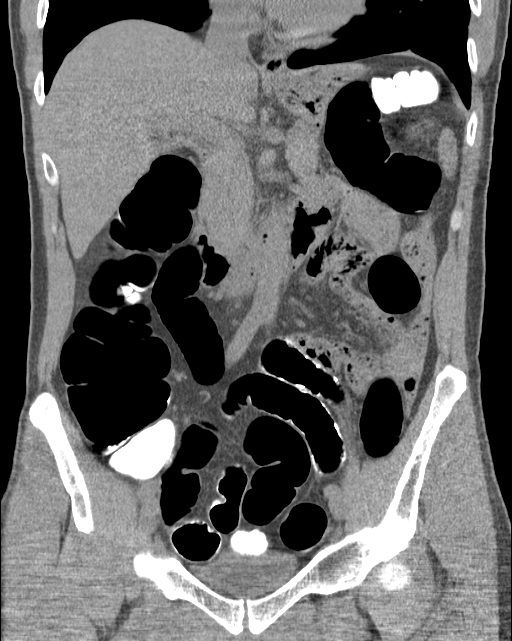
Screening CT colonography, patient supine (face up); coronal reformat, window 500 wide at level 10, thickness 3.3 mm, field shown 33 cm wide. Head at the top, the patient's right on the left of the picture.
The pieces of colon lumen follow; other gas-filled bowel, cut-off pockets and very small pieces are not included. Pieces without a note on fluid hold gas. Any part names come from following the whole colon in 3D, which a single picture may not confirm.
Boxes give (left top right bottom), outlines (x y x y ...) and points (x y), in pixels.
Colon lumen: 9 pieces.
| Part | Side | Place | Width | Content |
| --- | --- | --- | --- | --- |
| stretch from the ascending colon to the cecum | on the patient's right | (61 309 173 477) | 4.8 cm | fluid fills about 20%, contrast-tagged, about 1910 HU, fluid at (98 420 173 477) |
| transverse colon | on the patient's right | (93 257 153 303) | 2.2 cm | fluid fills about 25%, tagged (560 HU), fluid at (116 262 153 302) |
| right colic (hepatic) flexure running into the ascending colon | on the patient's right | outline (167 156 191 165 200 179 196 201 184 208 191 221 188 232 180 240 168 238 168 247 162 250 150 245 140 248 122 244 114 237 113 229 117 223 127 235 130 232 120 212 123 202 139 181 152 172 152 165) | 3.9 cm | gas |
| sigmoid colon | near the midline | outline (262 418 278 420 292 429 303 442 309 462 303 481 291 485 294 494 289 502 260 524 244 514 245 496 254 488 252 480 260 469 282 464 280 459 259 464 246 448 252 425) | 2.7 cm | gas |
| sigmoid colon | on the patient's left | (281 504 325 548) | 2.4 cm | gas |
| descending colon near the left colic (splenic) flexure | on the patient's left | outline (354 85 365 85 377 109 377 118 367 115 364 122 379 126 387 147 384 165 399 154 437 167 437 185 427 206 409 202 409 210 400 210 388 198 362 187 361 183 351 182 335 161 326 144 329 107 343 89) | 3.3 cm | gas |
| sigmoid-descending junction | on the patient's left | (361 382 401 454) | 2.5 cm | gas |
| descending colon | on the patient's left | (369 257 419 312) | 2.9 cm | gas |
| left colic (splenic) flexure | on the patient's left | (372 71 436 112) | 2.1 cm | filled with fluid, tagged bright, near 1430 HU |